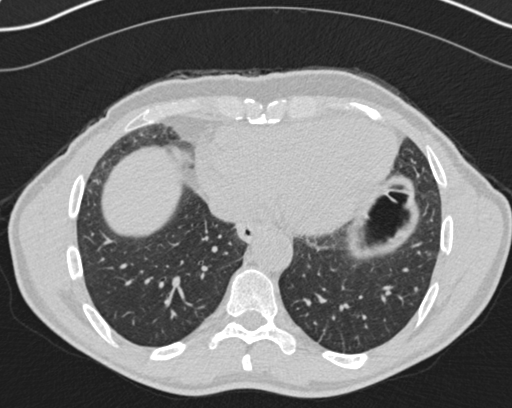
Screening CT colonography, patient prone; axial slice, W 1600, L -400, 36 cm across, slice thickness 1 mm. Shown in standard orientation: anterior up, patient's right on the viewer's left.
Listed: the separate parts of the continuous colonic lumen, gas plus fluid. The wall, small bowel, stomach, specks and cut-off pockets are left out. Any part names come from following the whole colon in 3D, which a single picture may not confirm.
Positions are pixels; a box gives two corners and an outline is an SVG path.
Level: about 21 cm above the iliac crests. The open lumen of the colon shows in one place.
1. Colon, on the patient's left: outline M390 192L406 195L401 207L407 212V218L402 219L401 224L396 227L391 236L386 235L384 240L377 239L368 243L374 239L367 236L369 231L367 225L371 219L369 213L378 199L385 196L391 202L398 203L389 194Z; 2.1 cm wide; gas-filled, no fluid.